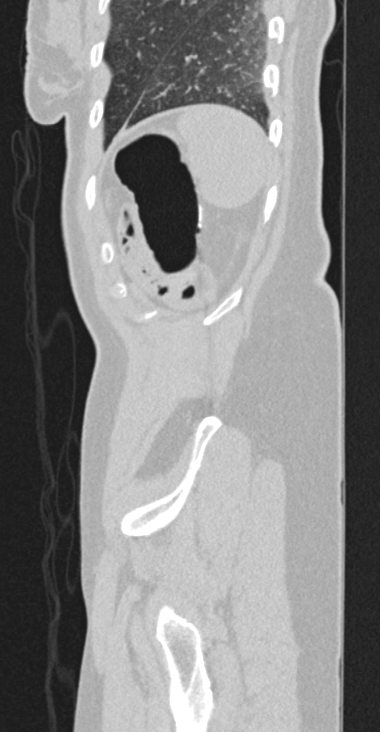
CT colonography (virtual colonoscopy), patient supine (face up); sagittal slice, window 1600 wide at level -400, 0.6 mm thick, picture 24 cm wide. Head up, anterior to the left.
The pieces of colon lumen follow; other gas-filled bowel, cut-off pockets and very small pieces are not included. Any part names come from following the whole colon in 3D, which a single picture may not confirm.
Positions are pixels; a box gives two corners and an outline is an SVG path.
The plane lies 10 cm left of the midline. One piece of colon lumen.
1. Descending colon running into the splenic flexure: outline M150 134L168 138L175 145L179 162L185 165L191 179L196 204L201 206V226L195 227L198 231L193 235V258L172 272H166L156 259L144 232L135 193L122 182L115 167L118 152Z; 3.7 cm wide; a little fluid, tagged bright, near 270 HU, up to 4 mm deep, fluid at x1=196 y1=205 x2=201 y2=227.